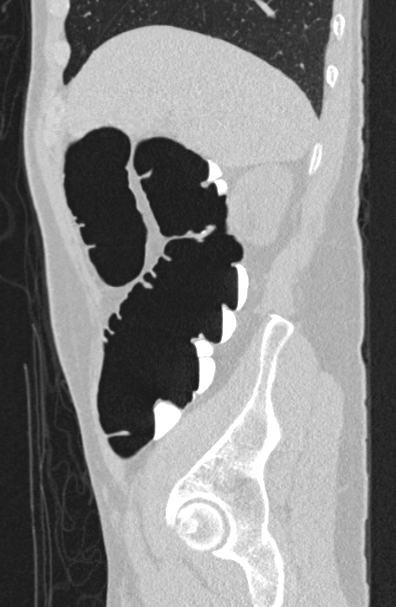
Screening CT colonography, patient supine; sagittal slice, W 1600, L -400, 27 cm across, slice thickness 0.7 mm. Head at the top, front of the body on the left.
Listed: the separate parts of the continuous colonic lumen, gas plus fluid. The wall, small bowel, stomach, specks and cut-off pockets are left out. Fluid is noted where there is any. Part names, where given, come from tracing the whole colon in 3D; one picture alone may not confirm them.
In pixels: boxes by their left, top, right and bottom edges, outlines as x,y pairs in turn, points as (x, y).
The plane lies 8 cm right of the midline. Colon lumen: 2 pieces.
| Part | Place | Width | Content |
| --- | --- | --- | --- |
| transverse colon running into the hepatic flexure | (l=64, t=128, r=146, b=286) | 4.2 cm | gas |
| stretch from the ascending colon to the cecum | outline (152,138,170,139,217,165,226,183,217,195,225,196,224,233,242,252,230,264,244,268,247,287,240,308,220,305,235,321,227,339,209,340,201,331,189,339,212,347,211,382,183,406,158,397,153,404,175,407,177,421,122,456,109,438,131,433,106,432,98,409,105,329,115,333,109,320,112,314,122,319,121,304,137,283,153,288,144,275,155,279,160,257,172,260,164,252,168,242,200,243,217,227,161,232,141,183,153,169,138,174,134,166,137,146) | 5.8 cm | 10% of it is fluid, tagged (920 HU), up to 16 mm deep, fluid at (l=207, t=161, r=226, b=194), (l=231, t=265, r=247, b=308), (l=219, t=307, r=235, b=341), (l=192, t=342, r=214, b=397) and (l=152, t=405, r=179, b=438) |